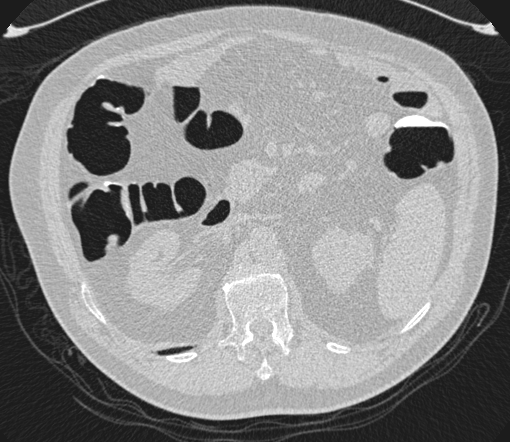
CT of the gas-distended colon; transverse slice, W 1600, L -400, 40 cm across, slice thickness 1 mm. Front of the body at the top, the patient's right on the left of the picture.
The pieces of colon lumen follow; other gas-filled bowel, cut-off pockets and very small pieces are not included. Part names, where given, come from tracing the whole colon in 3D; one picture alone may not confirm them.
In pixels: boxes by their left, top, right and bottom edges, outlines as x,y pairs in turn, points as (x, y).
The fluid lies against the front wall of the bowel, so the patient is prone (face down).
Level: about 11 cm above the top of the iliac crests. The open lumen of the colon shows in 6 places.
Transverse colon near the right colic (hepatic) flexure, on the patient's right, at outline (100,76,139,88,143,93,141,105,130,113,123,105,114,106,106,100,100,103,105,110,120,116,120,120,105,123,124,127,127,131,124,138,129,144,123,167,106,174,91,172,75,158,68,149,67,136,68,129,74,126,77,102): 3.8 cm wide, gas only. Ascending colon, on the patient's right, at (l=70, t=183, r=86, b=197): 0.6 cm wide, gas-filled, no fluid. Ascending colon, on the patient's right, at outline (110,185,120,187,119,203,130,223,130,231,122,244,119,243,120,236,117,233,110,233,105,239,104,254,89,260,84,254,81,235,72,217,72,207,80,202,78,205,83,208,95,190,109,193,112,190): 3.2 cm wide, gas-filled; some tagged residue lies along the wall. Ascending colon, on the patient's right, at outline (131,184,136,185,138,187,138,203,142,213,142,220,138,223,136,223,134,220,133,208,129,195,129,186): 0.7 cm wide, gas only. Ascending colon, on the patient's right, at (l=142, t=178, r=204, b=220): 2.2 cm wide, gas only. Descending colon, on the patient's left, at (l=384, t=115, r=453, b=178): 3.7 cm wide, about 15% fluid, tagged bright, near 970 HU, up to 12 mm deep, fluid at (l=395, t=115, r=445, b=129).